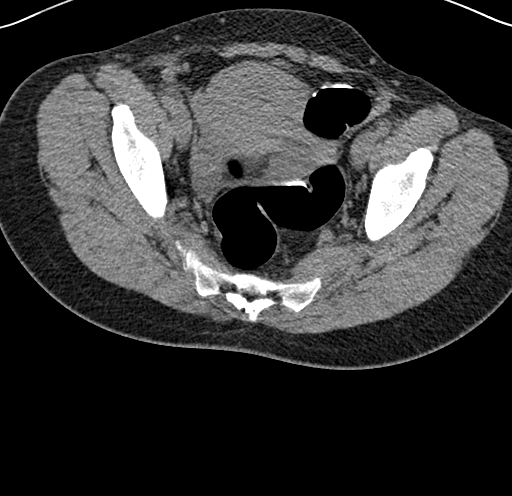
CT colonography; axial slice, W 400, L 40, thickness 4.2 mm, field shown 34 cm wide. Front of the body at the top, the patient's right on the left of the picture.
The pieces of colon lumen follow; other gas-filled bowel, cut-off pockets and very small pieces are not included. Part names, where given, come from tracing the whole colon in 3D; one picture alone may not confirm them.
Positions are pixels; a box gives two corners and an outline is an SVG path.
The fluid lies against the anterior wall of the bowel, so the patient is prone.
The slice lies about 9 cm below the top of the iliac crests. Colon lumen: 2 pieces.
1. Sigmoid colon near the rectum, near the midline: outline M326 168L336 170L343 185L341 201L326 220L312 228L282 224L254 195L256 209L273 230L274 247L266 259L253 265H242L229 257L224 234L214 217V208L221 198L240 189H274L273 184L290 181L302 182V188L312 196L311 177Z; 3.3 cm wide; under 5% fluid, tagged bright, near 240 HU, up to 5 mm deep, fluid at x1=273 y1=181 x2=303 y2=188.
2. Sigmoid colon, on the patient's left: x1=305 y1=85 x2=367 y2=135; 2.5 cm wide; fluid fills about 5%, tagged (390 HU), up to 3 mm deep, fluid at x1=328 y1=85 x2=350 y2=89.